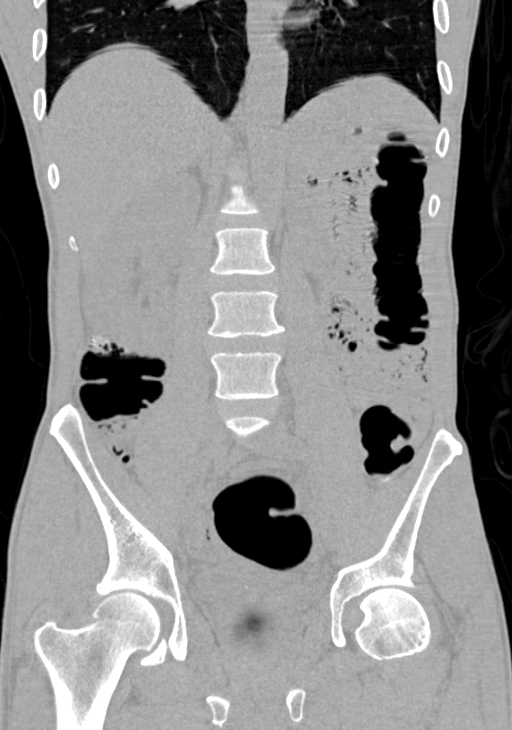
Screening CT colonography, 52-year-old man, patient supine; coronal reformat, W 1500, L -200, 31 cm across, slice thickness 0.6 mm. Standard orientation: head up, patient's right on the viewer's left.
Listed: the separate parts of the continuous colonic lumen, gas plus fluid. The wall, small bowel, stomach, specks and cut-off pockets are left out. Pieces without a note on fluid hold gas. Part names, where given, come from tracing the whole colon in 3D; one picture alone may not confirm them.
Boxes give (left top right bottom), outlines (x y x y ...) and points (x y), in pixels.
Colon lumen: 4 pieces.
1. Ascending colon near the cecum, on the patient's right: (80 349 164 420); 2.4 cm wide; almost all gas.
2. Sigmoid colon near the rectum, near the midline: (213 477 310 569); 3.3 cm wide.
3. Sigmoid-descending junction, on the patient's left: (360 405 412 472); 2.1 cm wide.
4. Descending colon, on the patient's left: (371 146 427 348); 2.8 cm wide.